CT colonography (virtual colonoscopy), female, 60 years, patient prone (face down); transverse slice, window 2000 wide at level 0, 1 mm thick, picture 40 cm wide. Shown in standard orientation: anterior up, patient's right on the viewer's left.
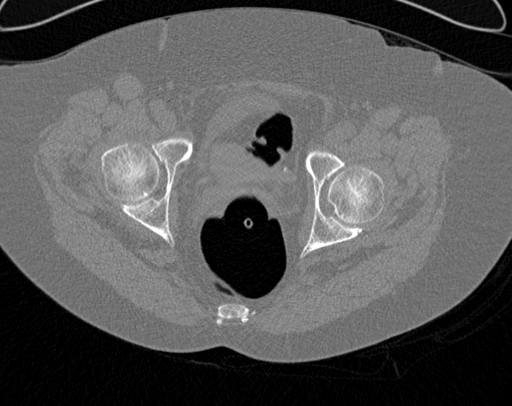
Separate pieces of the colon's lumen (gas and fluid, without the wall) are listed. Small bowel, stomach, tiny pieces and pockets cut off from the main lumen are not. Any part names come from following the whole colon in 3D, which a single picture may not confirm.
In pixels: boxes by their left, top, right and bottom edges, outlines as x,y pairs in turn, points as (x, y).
The slice lies about 15 cm below the iliac crests. The open lumen of the colon shows in 2 places.
1. Rectum, near the midline: (l=201, t=198, r=285, b=297); 5.8 cm wide; filled with gas.
2. Sigmoid colon, near the midline: outline (276,114,289,118,291,142,287,150,278,145,275,150,279,157,272,164,269,164,262,157,253,153,256,149,253,143,255,142,262,146,267,144,265,136,262,134,257,136,256,132,263,123); 2.1 cm wide; gas only.